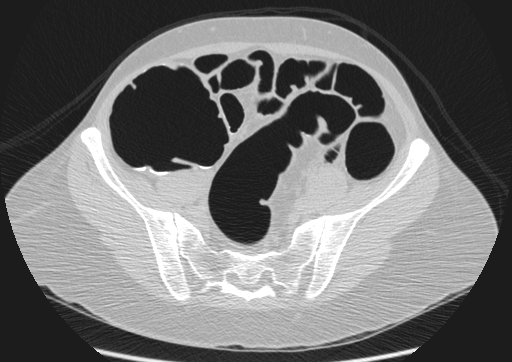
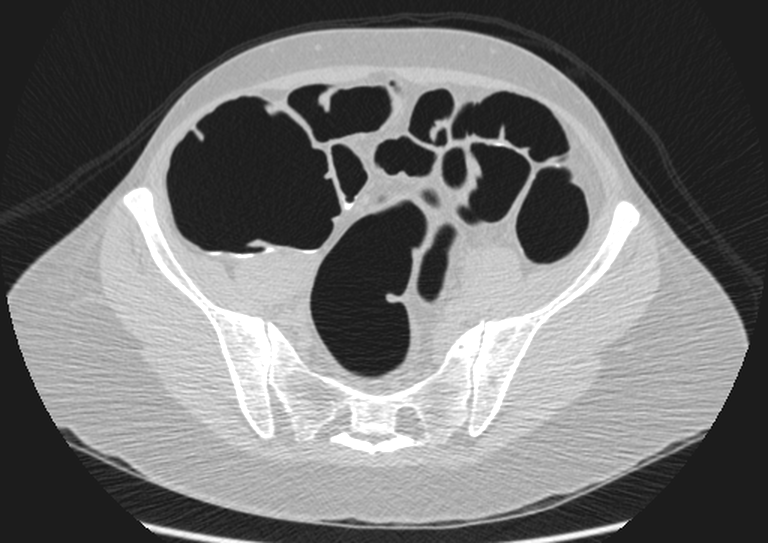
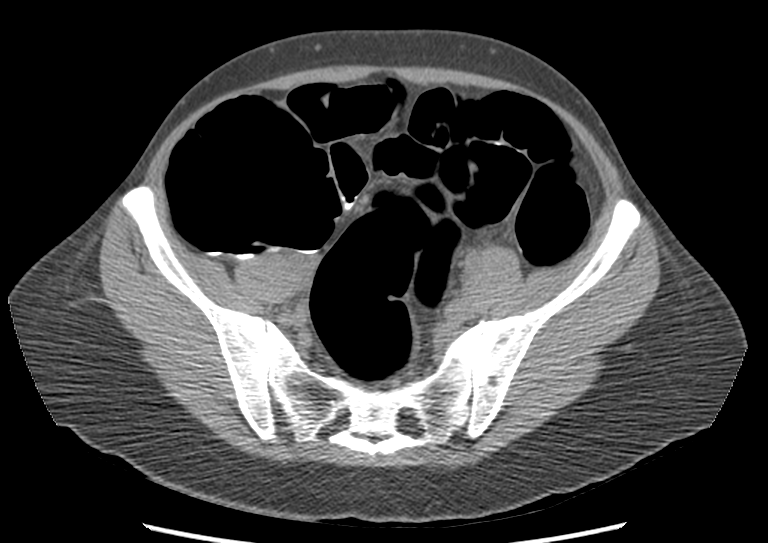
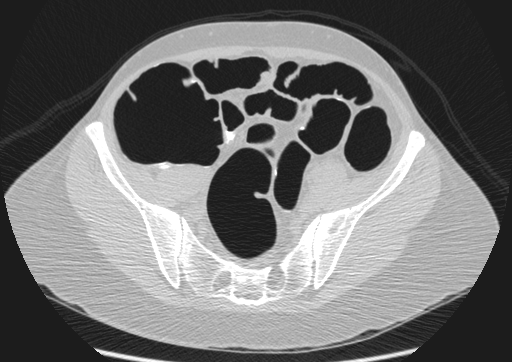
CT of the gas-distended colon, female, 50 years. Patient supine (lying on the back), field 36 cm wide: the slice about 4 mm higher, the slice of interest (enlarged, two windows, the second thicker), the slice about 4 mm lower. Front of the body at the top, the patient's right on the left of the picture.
The slice lies about 6 cm below the iliac crests.
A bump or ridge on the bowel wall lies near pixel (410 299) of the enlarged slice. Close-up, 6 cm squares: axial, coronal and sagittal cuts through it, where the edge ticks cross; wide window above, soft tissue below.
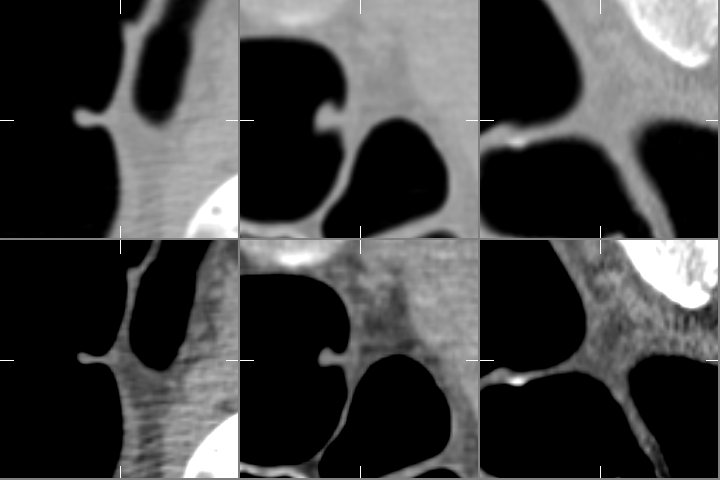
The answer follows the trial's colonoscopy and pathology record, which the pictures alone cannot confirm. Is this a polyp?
Likely a fold or residue; no polyp is recorded here or elsewhere in this colon.